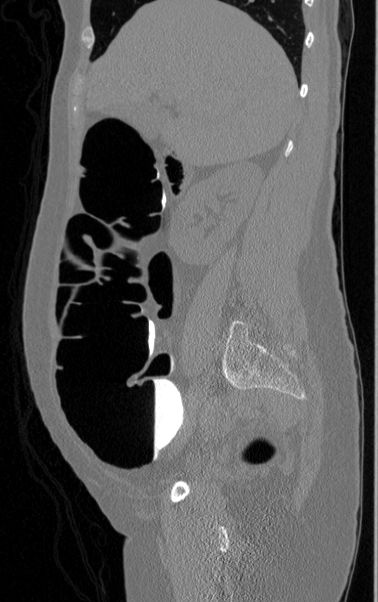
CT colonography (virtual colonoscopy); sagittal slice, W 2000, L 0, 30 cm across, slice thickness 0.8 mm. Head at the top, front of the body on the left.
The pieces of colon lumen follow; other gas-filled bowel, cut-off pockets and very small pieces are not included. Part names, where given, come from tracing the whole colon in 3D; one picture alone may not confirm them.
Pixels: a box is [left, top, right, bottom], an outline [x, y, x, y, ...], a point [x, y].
Patient supine (lying on the back): fluid settles along the posterior wall.
The plane lies 6 cm right of the midline. Colon lumen: 3 pieces.
1. Colon: outline [108, 253, 123, 260, 126, 254, 132, 255, 133, 265, 140, 273, 129, 275, 126, 282, 142, 286, 145, 298, 121, 302, 137, 305, 140, 310, 129, 315, 151, 319, 154, 326, 152, 353, 126, 379, 125, 385, 141, 387, 153, 379, 166, 379, 178, 390, 183, 406, 180, 427, 158, 450, 157, 457, 128, 468, 102, 460, 79, 436, 61, 405, 56, 378, 57, 370, 64, 368, 57, 361, 60, 341, 83, 337, 63, 334, 70, 305, 82, 304, 74, 300, 82, 286, 102, 286, 100, 278, 106, 282, 112, 279, 103, 273, 113, 268, 103, 265]; 6.1 cm wide; fluid fills about 10%, tagged (1630 HU), up to 25 mm deep, fluid at [146, 319, 154, 356] and [152, 379, 183, 459].
2. Colon: [80, 119, 165, 240]; 5.2 cm wide; under 5% fluid, contrast-tagged, about 1160 HU, up to 5 mm deep, fluid at [160, 192, 165, 209].
3. Colon: [245, 441, 273, 463]; 1.6 cm wide; gas only.